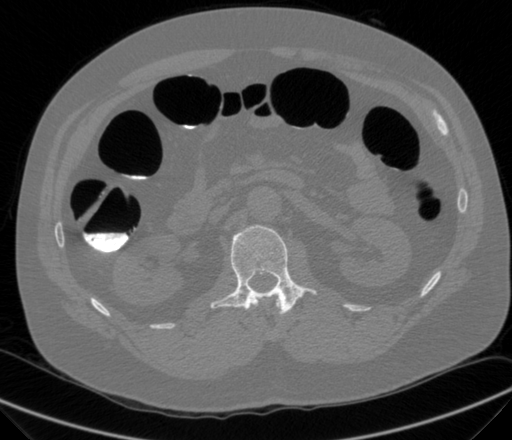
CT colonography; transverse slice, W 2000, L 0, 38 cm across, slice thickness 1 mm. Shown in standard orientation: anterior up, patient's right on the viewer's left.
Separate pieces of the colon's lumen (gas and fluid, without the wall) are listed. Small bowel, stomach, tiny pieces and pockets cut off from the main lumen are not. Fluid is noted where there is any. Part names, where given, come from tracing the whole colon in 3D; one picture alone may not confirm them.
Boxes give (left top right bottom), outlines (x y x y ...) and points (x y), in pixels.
The fluid lies against the back wall of the bowel, so the patient is supine (lying on the back).
Level: about 10 cm above the iliac crests. Colon lumen: 7 pieces.
| Part | Side | Place | Width | Content |
| --- | --- | --- | --- | --- |
| ascending colon near the right colic (hepatic) flexure | on the patient's right | outline (88 180 102 182 104 186 99 191 96 198 76 218 71 203 72 194 75 187 79 183) | 1.7 cm | gas |
| ascending colon | on the patient's right | outline (116 188 119 189 127 204 130 197 136 201 139 216 136 224 133 223 125 232 127 234 125 242 116 250 104 252 90 245 84 233 104 200) | 2.9 cm | fluid fills about 40%, contrast-tagged, about 1140 HU, up to 19 mm deep, fluid at (84 227 127 252) |
| transverse colon | on the patient's right | (99 111 161 179) | 4.3 cm | fluid fills about 5%, contrast-tagged, about 410 HU, up to 5 mm deep, fluid at (121 173 147 179) |
| transverse colon | on the patient's right | (154 76 220 128) | 3.6 cm | a little fluid, tagged (690 HU), up to 4 mm deep, fluid at (182 124 197 128) |
| transverse colon | on the patient's left | (271 68 348 127) | 4.2 cm | gas |
| descending colon | on the patient's left | (363 107 418 169) | 3.3 cm | gas |
| descending colon | on the patient's left | (420 190 439 218) | 1.3 cm | gas |